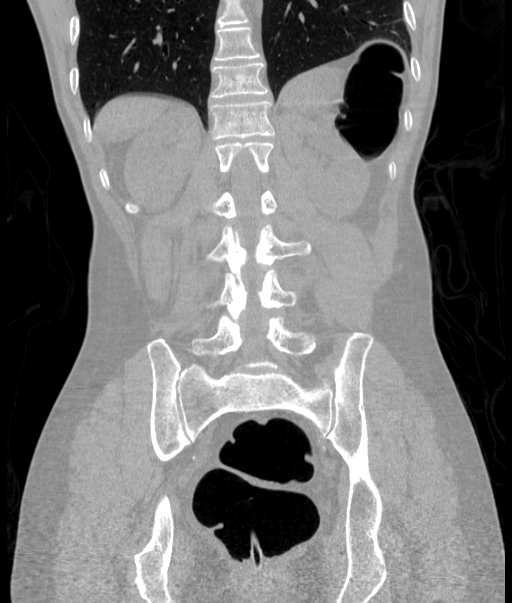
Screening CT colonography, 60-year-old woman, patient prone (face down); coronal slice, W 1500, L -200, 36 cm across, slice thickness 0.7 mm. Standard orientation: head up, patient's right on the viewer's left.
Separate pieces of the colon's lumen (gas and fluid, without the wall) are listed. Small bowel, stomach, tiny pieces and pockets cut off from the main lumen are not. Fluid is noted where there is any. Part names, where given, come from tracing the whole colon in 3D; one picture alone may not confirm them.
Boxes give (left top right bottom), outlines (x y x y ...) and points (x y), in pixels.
The open lumen of the colon shows in 3 places.
1. Rectum, across the midline: outline (219 469 253 487 307 497 318 515 317 527 308 538 272 555 263 552 252 529 249 555 240 556 241 560 233 556 215 534 224 523 207 526 193 509 200 481 208 472); 3.9 cm wide.
2. Colonic loop, near the midline: (220 419 312 483); 3.9 cm wide.
3. Colonic loop, on the patient's left: (336 44 403 155); 3.8 cm wide.